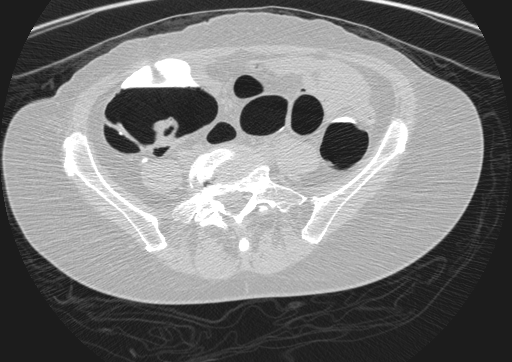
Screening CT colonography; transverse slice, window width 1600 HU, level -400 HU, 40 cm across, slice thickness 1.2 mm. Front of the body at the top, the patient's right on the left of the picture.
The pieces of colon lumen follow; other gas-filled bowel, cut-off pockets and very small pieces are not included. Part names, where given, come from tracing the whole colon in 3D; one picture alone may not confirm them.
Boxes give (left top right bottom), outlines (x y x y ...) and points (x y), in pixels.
Position: prone (lying on the front), as the fluid layers on the anterior side.
The slice lies about 2 cm below the iliac crests. Colon lumen: 5 pieces.
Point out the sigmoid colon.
Near the midline, (241 96 286 134), 2.9 cm wide, gas only; on the patient's left, (291 95 322 134), 2.4 cm wide, no fluid.
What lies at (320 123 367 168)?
Sigmoid-descending junction, 3.2 cm wide, gas, with bright residue at its wall.
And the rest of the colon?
Upper cecum or lowest ascending colon, on the patient's right, outline (105 126 115 130 118 135 123 136 127 140 132 142 138 148 138 150 134 152 125 152 114 147 106 138 104 131), 1.1 cm wide, no fluid.
Cecum near the ascending colon, on the patient's right, outline (168 58 188 65 199 89 216 102 216 113 209 122 179 136 176 135 179 124 173 116 158 119 150 127 153 141 143 143 120 121 108 119 105 112 128 77 149 66 151 76 159 80 163 77 163 61), 3.8 cm wide, fluid fills about 25%, tagged bright, near 1040 HU, up to 26 mm deep, fluid at (121 58 199 90).